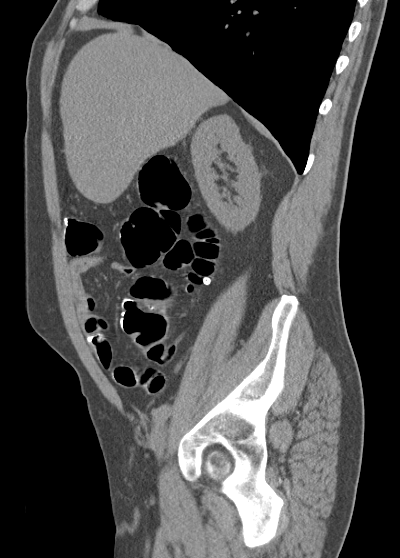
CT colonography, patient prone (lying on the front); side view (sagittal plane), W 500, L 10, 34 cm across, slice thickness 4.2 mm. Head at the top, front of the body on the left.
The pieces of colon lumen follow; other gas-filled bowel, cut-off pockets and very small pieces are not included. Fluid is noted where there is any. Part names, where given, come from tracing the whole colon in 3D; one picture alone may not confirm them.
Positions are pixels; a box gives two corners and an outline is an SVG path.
The plane lies 7 cm right of the midline. Colon lumen: 9 pieces.
Transverse colon at x1=66 y1=220 x2=100 y2=254: 2.3 cm wide, gas, with bright residue at its wall. Cecum at outline M128 302L133 303V307L143 314L160 316L164 322L163 332L158 337L145 343H141L137 341V339L144 333L142 329H134L129 332L122 329L120 321L125 318V315L122 313L129 310L125 307V304Z: 1.8 cm wide, gas-filled; some tagged residue lies along the wall. Transverse colon at outline M138 209H150L174 237L168 248L157 249L158 255L153 261L150 263L144 261L140 266H136L131 261L122 242L124 233L122 230L125 224H128L131 229H135L137 226L131 216Z: 2.8 cm wide. Cecum near the ascending colon at x1=132 y1=278 x2=165 y2=297: 1.6 cm wide. Hepatic flexure at x1=140 y1=156 x2=190 y2=208: 3.1 cm wide. Cecum at x1=148 y1=347 x2=161 y2=359: 0.8 cm wide. Transverse colon near the hepatic flexure at x1=161 y1=210 x2=178 y2=231: 0.8 cm wide. Ascending colon at x1=194 y1=260 x2=212 y2=273: 1.0 cm wide. Ascending colon at x1=196 y1=243 x2=216 y2=257: 1.1 cm wide.